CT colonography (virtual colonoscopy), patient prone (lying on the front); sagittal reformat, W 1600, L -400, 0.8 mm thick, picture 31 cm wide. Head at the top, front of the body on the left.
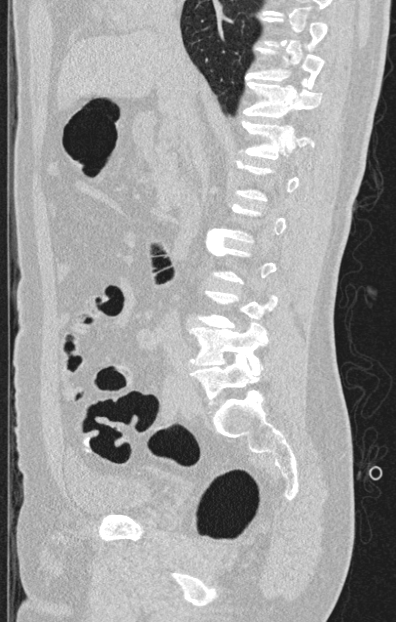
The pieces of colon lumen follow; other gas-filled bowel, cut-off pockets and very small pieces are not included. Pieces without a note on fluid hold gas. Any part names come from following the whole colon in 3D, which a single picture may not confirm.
Boxes give (left top right bottom), outlines (x y x y ...) and points (x y), in pixels.
The plane lies 2 cm right of the midline. 4 separate pieces of colon lumen.
1. Transverse colon near the hepatic flexure: (63 98 119 176); 3.9 cm wide.
2. Sigmoid colon: outline (132 391 139 392 142 396 153 396 157 401 155 417 145 429 136 428 140 419 135 413 127 423 110 420 104 415 96 415 93 418 97 423 120 432 121 436 113 441 116 448 128 444 128 458 123 462 115 462 92 449 90 441 99 435 100 430 92 428 84 431 84 421 92 405 108 400 115 404); 1.8 cm wide; gas, with bright residue at its wall.
3. Sigmoid colon near the rectum: (148 425 199 465); 2.5 cm wide.
4. Rectum: (197 470 258 537); 4.1 cm wide.